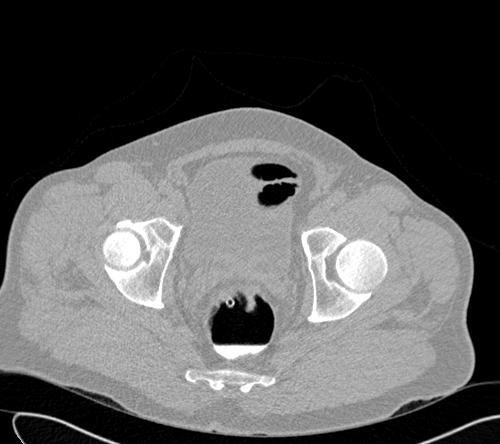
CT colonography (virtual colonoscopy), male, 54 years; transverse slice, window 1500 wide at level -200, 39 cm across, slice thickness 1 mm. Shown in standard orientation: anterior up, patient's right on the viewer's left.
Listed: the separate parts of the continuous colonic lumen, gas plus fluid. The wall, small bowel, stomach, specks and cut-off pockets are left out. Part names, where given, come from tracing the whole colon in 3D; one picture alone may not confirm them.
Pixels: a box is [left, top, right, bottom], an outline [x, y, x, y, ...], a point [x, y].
The fluid lies against the posterior wall of the bowel, so the patient is supine (face up).
Height: about 13 cm below the top of the iliac crests. One piece of colon lumen.
Rectum, near the midline, at [211, 297, 273, 358]: 3.6 cm wide, about 20% fluid, tagged bright, near 1070 HU, up to 13 mm deep, fluid at [214, 342, 266, 358].